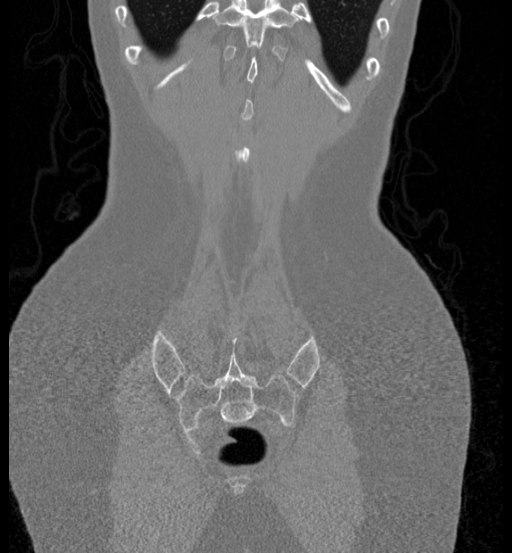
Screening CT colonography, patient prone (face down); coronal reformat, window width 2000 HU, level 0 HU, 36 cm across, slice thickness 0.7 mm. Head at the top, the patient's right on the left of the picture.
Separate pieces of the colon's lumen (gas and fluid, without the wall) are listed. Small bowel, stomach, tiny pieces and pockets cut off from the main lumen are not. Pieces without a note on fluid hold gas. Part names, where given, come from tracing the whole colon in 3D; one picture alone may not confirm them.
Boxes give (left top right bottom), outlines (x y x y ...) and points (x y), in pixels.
One piece of colon lumen.
1. Rectum near the sigmoid colon, near the midline: (221 428 263 463); 1.9 cm wide.